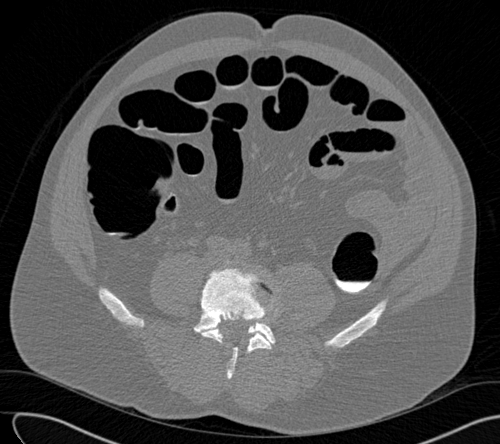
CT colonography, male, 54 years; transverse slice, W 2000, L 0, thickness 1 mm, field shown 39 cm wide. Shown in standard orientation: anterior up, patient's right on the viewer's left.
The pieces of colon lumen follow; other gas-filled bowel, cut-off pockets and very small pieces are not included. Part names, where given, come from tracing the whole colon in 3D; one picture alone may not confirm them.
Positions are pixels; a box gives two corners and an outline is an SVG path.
The fluid lies against the posterior wall of the bowel, so the patient is supine (face up).
Level: at the iliac crests. 2 separate pieces of colon lumen.
Cecum near the ascending colon, on the patient's right, at x1=88 y1=125 x2=172 y2=238: 5.3 cm wide, filled with gas. Junction of the sigmoid and descending colon, on the patient's left, at x1=333 y1=232 x2=376 y2=292: 3.2 cm wide, about 15% fluid, contrast-tagged, about 1090 HU, up to 12 mm deep, fluid at x1=336 y1=278 x2=369 y2=292.